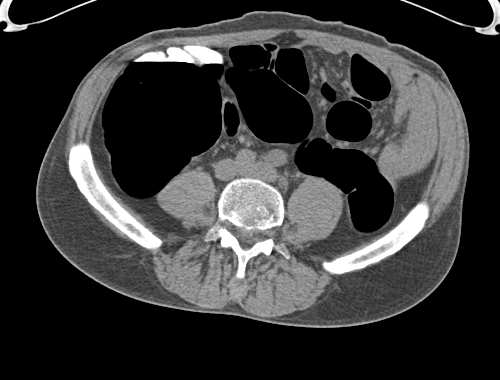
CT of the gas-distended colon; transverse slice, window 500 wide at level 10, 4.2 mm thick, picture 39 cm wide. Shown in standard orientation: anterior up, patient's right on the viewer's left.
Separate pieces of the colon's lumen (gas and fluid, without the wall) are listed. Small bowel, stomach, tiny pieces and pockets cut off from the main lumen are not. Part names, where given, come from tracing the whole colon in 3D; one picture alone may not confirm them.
Pixels: a box is [left, top, right, bottom], an outline [x, y, x, y, ...], a point [x, y].
Patient prone (face down): fluid settles along the front wall.
Height: about 1 cm below the top of the iliac crests. Colon lumen: 3 pieces.
1. Colonic loop, on the patient's right: [103, 47, 220, 195]; 6.5 cm wide; 10% of it is fluid, tagged bright, near 800 HU, up to 15 mm deep, fluid at [135, 47, 220, 65].
2. Colonic loop, near the midline: [231, 71, 311, 141]; 4.4 cm wide; gas-filled, no fluid.
3. Colonic loop, on the patient's left: outline [314, 140, 327, 144, 329, 154, 335, 149, 353, 150, 374, 163, 391, 190, 390, 211, 381, 224, 371, 229, 356, 225, 349, 201, 349, 196, 358, 190, 356, 186, 346, 192, 323, 175, 300, 167, 298, 153]; 3.1 cm wide; filled with gas.